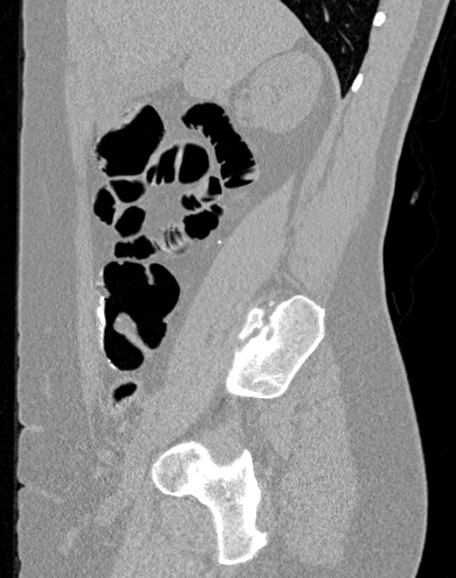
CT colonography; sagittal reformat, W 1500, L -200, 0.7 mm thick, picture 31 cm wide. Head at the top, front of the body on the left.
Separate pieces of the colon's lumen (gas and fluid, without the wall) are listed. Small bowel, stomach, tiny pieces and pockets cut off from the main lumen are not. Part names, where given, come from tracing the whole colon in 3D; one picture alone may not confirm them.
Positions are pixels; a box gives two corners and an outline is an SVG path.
Patient prone (face down): fluid settles along the front wall.
The plane lies 5 cm right of the midline. The open lumen of the colon shows in 5 places.
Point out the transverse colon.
Outline M146 106L154 109L162 124L159 141L140 172L131 175H108L103 170L107 169L108 160L97 150L102 138L130 124Z, 3.0 cm wide, gas only.
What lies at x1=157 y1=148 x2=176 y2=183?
Hepatic flexure, 1.0 cm wide, filled with gas.
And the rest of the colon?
Cecum near the ascending colon, outline M112 262L141 265L149 285L155 284L150 265H161L178 285L175 304L161 319L165 329L155 347L144 342L137 323L128 313L121 311L115 316L112 328L142 356L133 369H120L99 346V300L102 295L109 298L111 293L98 283L105 280L100 271Z, 2.7 cm wide, about 5% fluid, tagged (470 HU), up to 8 mm deep, fluid at x1=98 y1=295 x2=108 y2=350.
Sigmoid colon, x1=114 y1=384 x2=135 y2=400, 0.7 cm wide, gas-filled, no fluid.
Hepatic flexure, x1=179 y1=144 x2=208 y2=182, 1.8 cm wide, gas only.